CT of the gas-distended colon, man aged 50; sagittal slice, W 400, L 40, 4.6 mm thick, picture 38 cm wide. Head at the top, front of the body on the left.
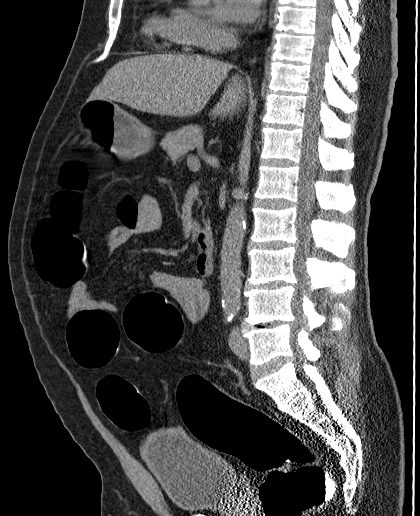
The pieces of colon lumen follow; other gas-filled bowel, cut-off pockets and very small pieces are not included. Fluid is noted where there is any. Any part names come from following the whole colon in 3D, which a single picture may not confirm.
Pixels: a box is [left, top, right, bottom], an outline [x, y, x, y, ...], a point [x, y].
Position: supine, as the fluid layers on the back side.
The plane lies in the midline. The open lumen of the colon shows in 8 places.
1. Transverse colon: [32, 219, 82, 285]; 4.0 cm wide.
2. Transverse colon: [54, 193, 76, 217]; 1.8 cm wide.
3. Transverse colon: [62, 165, 82, 187]; 1.7 cm wide.
4. Sigmoid colon: [67, 311, 117, 366]; 4.5 cm wide.
5. Sigmoid colon: [98, 377, 149, 429]; 3.3 cm wide.
6. Sigmoid colon: [124, 292, 181, 350]; 4.4 cm wide.
7. Rectum near the sigmoid colon: outline [191, 378, 206, 382, 223, 396, 277, 424, 297, 441, 309, 459, 284, 458, 277, 465, 259, 470, 241, 457, 204, 442, 190, 429, 179, 406, 181, 384]; 4.5 cm wide.
8. Rectum: [260, 468, 334, 515]; 3.6 cm wide; about 10% fluid, tagged (970 HU), up to 11 mm deep, fluid at [323, 477, 334, 500].